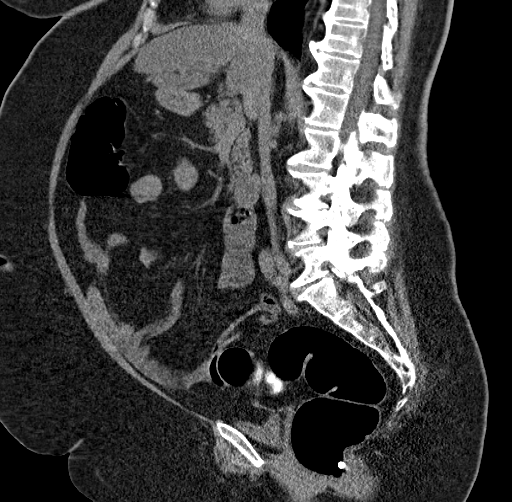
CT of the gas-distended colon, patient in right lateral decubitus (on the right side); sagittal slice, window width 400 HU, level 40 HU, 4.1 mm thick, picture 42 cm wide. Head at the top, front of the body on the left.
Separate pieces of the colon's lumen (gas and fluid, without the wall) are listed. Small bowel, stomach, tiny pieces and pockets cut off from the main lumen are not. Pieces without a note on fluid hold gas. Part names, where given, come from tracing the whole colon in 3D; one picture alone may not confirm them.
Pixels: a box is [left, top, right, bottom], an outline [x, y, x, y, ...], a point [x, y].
The plane lies 1 cm right of the midline. The open lumen of the colon shows in 4 places.
Transverse colon near the hepatic flexure at [67, 98, 126, 193]: 3.5 cm wide. Sigmoid colon at [219, 348, 247, 383]: 1.9 cm wide. Rectum near the sigmoid colon at outline [299, 327, 335, 337, 363, 354, 382, 380, 381, 398, 363, 401, 334, 395, 340, 387, 337, 382, 325, 390, 313, 387, 306, 374, 315, 357, 312, 350, 305, 354, 294, 377, 277, 372, 270, 360, 271, 346, 277, 338]: 3.4 cm wide. Rectum at outline [318, 399, 373, 408, 376, 413, 371, 430, 364, 433, 360, 441, 346, 444, 340, 452, 341, 459, 333, 461, 340, 470, 337, 475, 301, 462, 292, 441, 298, 411]: 4.7 cm wide, gas, with bright residue at its wall.